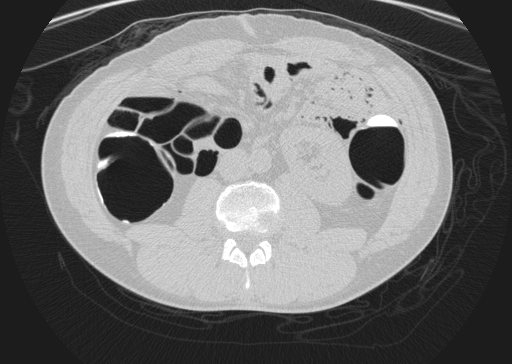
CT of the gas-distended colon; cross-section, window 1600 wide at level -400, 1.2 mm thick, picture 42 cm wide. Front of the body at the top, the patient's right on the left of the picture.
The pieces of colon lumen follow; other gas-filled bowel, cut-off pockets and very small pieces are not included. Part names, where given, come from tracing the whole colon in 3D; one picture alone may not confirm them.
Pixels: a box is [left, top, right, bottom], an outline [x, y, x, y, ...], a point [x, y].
The fluid lies against the anterior wall of the bowel, so the patient is prone (lying on the front).
Level: about 4 cm above the iliac crests. 3 separate pieces of colon lumen.
1. Ascending colon, on the patient's right: [97, 132, 172, 221]; 5.2 cm wide; under 5% fluid, tagged (580 HU), up to 5 mm deep, fluid at [107, 132, 133, 137].
2. Descending colon, on the patient's left: [349, 115, 403, 187]; 4.3 cm wide; about 10% fluid, tagged (1010 HU), up to 11 mm deep, fluid at [368, 115, 396, 127].
3. Descending colon, on the patient's left: [357, 184, 373, 198]; 0.9 cm wide; gas-filled, no fluid.